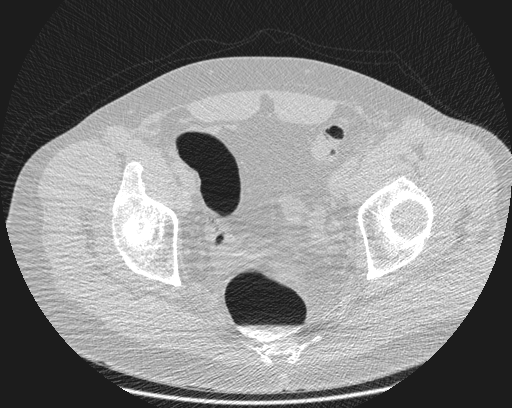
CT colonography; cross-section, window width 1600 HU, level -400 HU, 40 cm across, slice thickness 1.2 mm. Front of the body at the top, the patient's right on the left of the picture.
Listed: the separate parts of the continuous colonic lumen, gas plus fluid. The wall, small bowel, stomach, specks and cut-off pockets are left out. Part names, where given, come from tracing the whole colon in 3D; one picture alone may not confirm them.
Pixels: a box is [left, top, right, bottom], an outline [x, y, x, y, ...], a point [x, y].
The fluid lies against the posterior wall of the bowel, so the patient is supine (face up).
Level: about 15 cm below the iliac crests. 2 separate pieces of colon lumen.
1. Colon, on the patient's right: outline [185, 133, 209, 135, 223, 144, 233, 157, 239, 193, 232, 211, 221, 211, 221, 214, 220, 210, 207, 205, 198, 171, 179, 153, 177, 139]; 3.0 cm wide; filled with gas.
2. Colon, near the midline: [225, 273, 305, 341]; 4.7 cm wide; about 20% fluid, contrast-tagged, about 310 HU, up to 15 mm deep, fluid at [237, 323, 301, 341].
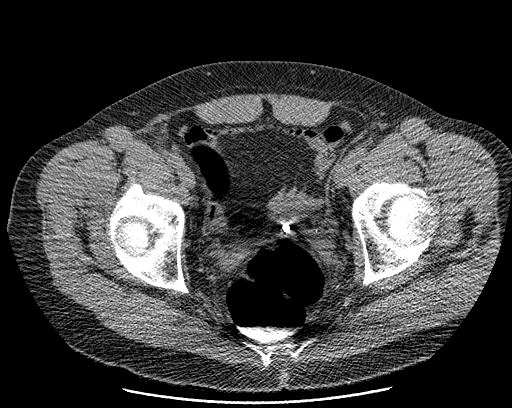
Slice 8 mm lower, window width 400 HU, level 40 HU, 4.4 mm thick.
2 separate pieces of colon lumen.
1. Colon, on the patient's right: outline [206, 152, 214, 157, 220, 164, 219, 165, 220, 169, 222, 170, 222, 174, 219, 176, 222, 179, 218, 184, 211, 181, 211, 179, 203, 169, 202, 161, 199, 156, 203, 153, 206, 154]; 1.3 cm wide; no fluid.
2. Rectum, near the midline: outline [287, 248, 311, 259, 320, 275, 321, 287, 312, 295, 299, 296, 282, 283, 278, 287, 282, 301, 303, 313, 301, 328, 283, 341, 259, 342, 236, 327, 229, 295, 238, 285, 248, 289, 256, 285, 260, 279, 253, 266, 263, 250, 269, 258]; 4.0 cm wide; 20% of it is fluid, tagged bright, near 320 HU, up to 16 mm deep, fluid at [236, 323, 301, 343].
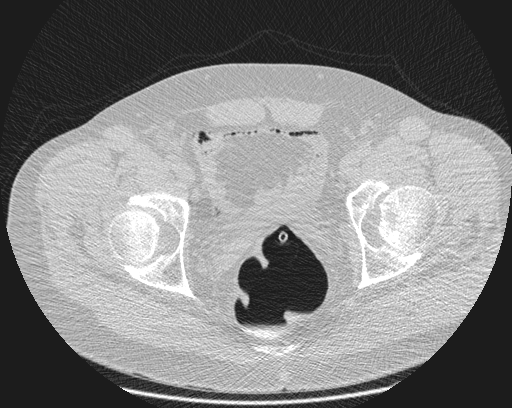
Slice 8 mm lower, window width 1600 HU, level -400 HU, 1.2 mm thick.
The open lumen of the colon shows in one place.
1. Rectum, near the midline: outline [284, 225, 320, 263, 327, 288, 313, 310, 285, 309, 283, 322, 241, 321, 246, 326, 259, 327, 259, 337, 242, 330, 237, 319, 237, 301, 244, 309, 250, 308, 250, 296, 238, 278, 243, 263, 251, 258, 262, 270, 268, 267, 270, 261, 264, 255, 263, 243]; 4.6 cm wide; a little fluid, tagged bright, near 270 HU, fluid at [240, 323, 260, 337].